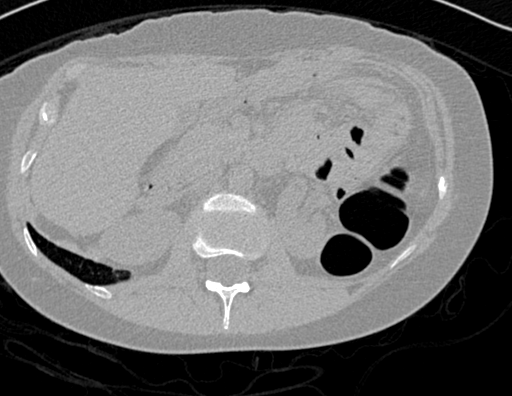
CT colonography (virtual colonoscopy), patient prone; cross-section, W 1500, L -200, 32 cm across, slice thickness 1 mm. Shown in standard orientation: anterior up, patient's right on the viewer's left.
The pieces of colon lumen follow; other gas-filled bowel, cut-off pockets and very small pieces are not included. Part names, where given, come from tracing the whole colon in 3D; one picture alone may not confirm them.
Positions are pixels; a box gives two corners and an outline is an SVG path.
Level: about 9 cm above the iliac crests. The open lumen of the colon shows in 3 places.
Descending colon, on the patient's left, at x1=321 y1=235 x2=371 y2=275: 2.5 cm wide, gas-filled, no fluid. Transverse colon, on the patient's left, at x1=339 y1=190 x2=407 y2=249: 3.0 cm wide, gas-filled, no fluid. Transverse colon, on the patient's left, at x1=382 y1=170 x2=406 y2=188: 0.8 cm wide, filled with gas.